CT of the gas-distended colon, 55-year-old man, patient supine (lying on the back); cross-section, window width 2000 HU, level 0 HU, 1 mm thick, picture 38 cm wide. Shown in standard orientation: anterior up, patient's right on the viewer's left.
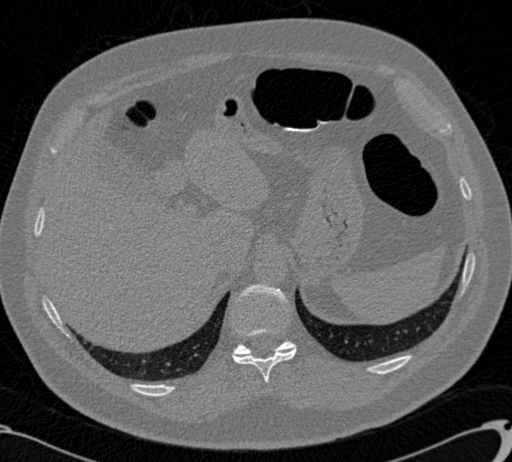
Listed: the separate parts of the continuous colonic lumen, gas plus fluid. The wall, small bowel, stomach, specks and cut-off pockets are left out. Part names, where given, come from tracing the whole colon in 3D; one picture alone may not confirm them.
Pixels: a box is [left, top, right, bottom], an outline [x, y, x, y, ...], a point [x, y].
Level: about 20 cm above the top of the iliac crests. 4 separate pieces of colon lumen.
1. Right colic (hepatic) flexure, on the patient's right: outline [139, 102, 146, 102, 154, 110, 154, 116, 152, 118, 148, 117, 144, 113, 142, 114, 145, 118, 145, 122, 143, 125, 138, 124, 127, 114, 130, 109, 135, 107]; 1.0 cm wide; filled with gas.
2. Transverse colon, on the patient's left: [253, 69, 351, 132]; 4.4 cm wide; under 5% fluid, tagged (750 HU), up to 5 mm deep, fluid at [284, 126, 310, 132].
3. Transverse colon, on the patient's left: [347, 86, 372, 119]; 1.6 cm wide; gas-filled, no fluid.
4. Splenic flexure, on the patient's left: [363, 134, 436, 215]; 3.9 cm wide; no fluid.